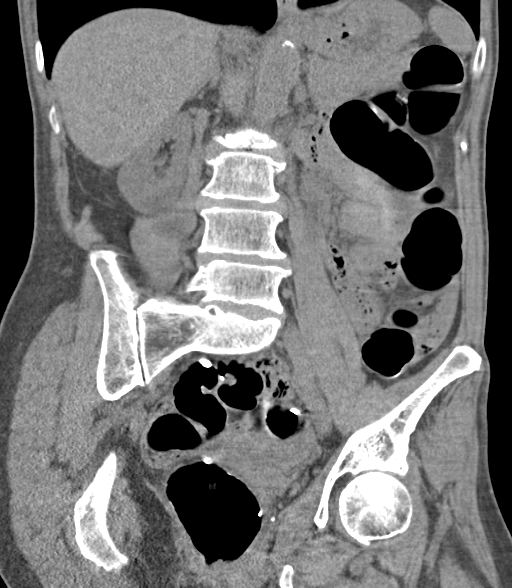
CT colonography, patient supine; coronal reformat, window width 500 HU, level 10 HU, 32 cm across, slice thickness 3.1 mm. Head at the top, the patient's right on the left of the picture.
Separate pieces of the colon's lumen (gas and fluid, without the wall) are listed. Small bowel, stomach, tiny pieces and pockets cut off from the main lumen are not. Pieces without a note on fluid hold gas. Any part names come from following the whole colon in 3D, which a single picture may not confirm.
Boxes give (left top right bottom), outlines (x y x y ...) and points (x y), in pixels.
Colon lumen: 12 pieces.
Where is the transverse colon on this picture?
On the patient's left, outline (349 102 365 106 378 120 385 135 399 132 415 143 428 161 429 180 416 187 397 185 350 157 331 128 336 111), 2.8 cm wide; on the patient's left, (380 97 403 121), 0.8 cm wide; on the patient's left, (403 209 460 287), 3.3 cm wide.
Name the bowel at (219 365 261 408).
Sigmoid colon, 1.4 cm wide.
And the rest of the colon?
Sigmoid colon, on the patient's right, (150 415 197 447), 2.0 cm wide.
Rectum, outline (201 464 235 479 256 503 258 527 236 556 207 559 169 496 169 483 177 471), 4.5 cm wide.
Sigmoid colon, on the patient's right, outline (198 364 205 369 213 369 215 372 215 381 209 387 206 383 201 382 198 390 202 396 213 397 224 411 223 423 216 431 210 431 202 420 185 413 178 408 176 403 175 388 177 384), 1.6 cm wide, gas-filled; some tagged residue lies along the wall.
Sigmoid colon, near the midline, (278 412 295 431), 0.9 cm wide.
Sigmoid colon, on the patient's left, (363 331 412 373), 2.5 cm wide.
Junction of the sigmoid and descending colon, on the patient's left, (397 313 413 322), 0.6 cm wide.
Descending colon near the left colic (splenic) flexure, on the patient's left, (411 95 456 130), 2.2 cm wide.
Left colic (splenic) flexure, on the patient's left, (412 46 461 81), 2.1 cm wide.